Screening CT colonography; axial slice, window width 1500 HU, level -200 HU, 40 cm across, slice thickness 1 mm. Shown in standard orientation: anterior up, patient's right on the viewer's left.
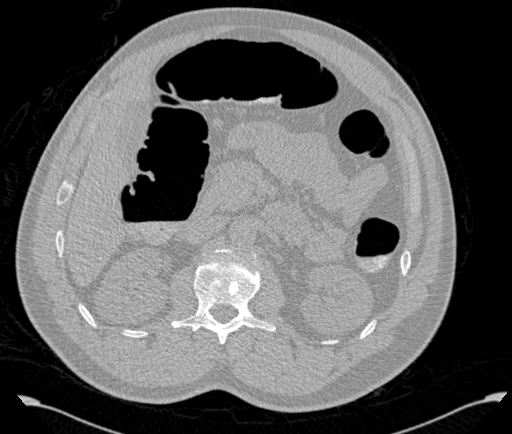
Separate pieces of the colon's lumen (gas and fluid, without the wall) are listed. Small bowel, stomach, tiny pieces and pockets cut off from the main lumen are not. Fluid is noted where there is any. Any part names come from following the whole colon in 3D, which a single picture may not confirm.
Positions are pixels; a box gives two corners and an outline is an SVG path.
Patient supine (face up): fluid settles along the back wall.
Height: about 9 cm above the iliac crests. The open lumen of the colon shows in 4 places.
1. Transverse colon running into the right colic (hepatic) flexure, on the patient's right: x1=121 y1=107 x2=208 y2=243; 4.5 cm wide; 15% of it is fluid, untagged (100 HU), up to 19 mm deep, fluid at x1=121 y1=220 x2=186 y2=243.
2. Transverse colon, across the midline: x1=156 y1=39 x2=336 y2=108; 4.7 cm wide; under 5% fluid, contrast-tagged, about 220 HU, up to 6 mm deep, fluid at x1=248 y1=96 x2=275 y2=103.
3. Transverse colon, on the patient's left: x1=339 y1=110 x2=388 y2=156; 3.1 cm wide.
4. Descending colon, on the patient's left: x1=356 y1=218 x2=398 y2=270; 2.8 cm wide; about 25% fluid, about 170 HU, up to 14 mm deep, fluid at x1=357 y1=253 x2=388 y2=270.